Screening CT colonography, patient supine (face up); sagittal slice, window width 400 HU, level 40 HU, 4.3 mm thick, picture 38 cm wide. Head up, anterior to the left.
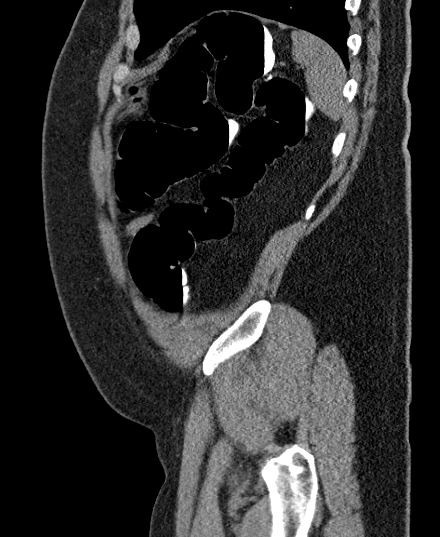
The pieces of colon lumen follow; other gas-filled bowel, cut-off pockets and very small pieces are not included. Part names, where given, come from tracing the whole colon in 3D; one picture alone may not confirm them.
Positions are pixels; a box gives two corners and an outline is an SVG path.
The plane lies 11 cm left of the midline. 3 separate pieces of colon lumen.
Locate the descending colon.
Outline M274 80L288 83L311 103L306 129L262 162L247 191L216 196L231 213L225 234L197 236L185 229L192 250L167 266L184 271L186 298L176 306L157 301L131 271L136 235L148 226L160 229L163 214L176 206L200 208L205 215L212 209L204 183L221 177L224 168L234 169L230 156L243 147L244 129L261 118L281 124L267 113L280 92L257 100Z, 3.6 cm wide, a little fluid, tagged (370 HU), up to 9 mm deep, fluid at x1=303 y1=97 x2=312 y2=120 and x1=180 y1=272 x2=187 y2=301; descending colon running into the left colic (splenic) flexure, outline M220 14L225 18L234 14L249 17L266 27L271 39L273 63L266 73L252 77L250 105L242 113L226 109L217 96L219 64L226 61L229 54L216 57L209 43L196 37L204 20Z, 3.8 cm wide, 10% of it is fluid, tagged (460 HU), up to 11 mm deep, fluid at x1=262 y1=27 x2=274 y2=73.
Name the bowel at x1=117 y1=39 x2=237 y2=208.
Transverse colon near the left colic (splenic) flexure, 4.6 cm wide, under 5% fluid, tagged (400 HU), up to 12 mm deep, fluid at x1=224 y1=119 x2=237 y2=144.